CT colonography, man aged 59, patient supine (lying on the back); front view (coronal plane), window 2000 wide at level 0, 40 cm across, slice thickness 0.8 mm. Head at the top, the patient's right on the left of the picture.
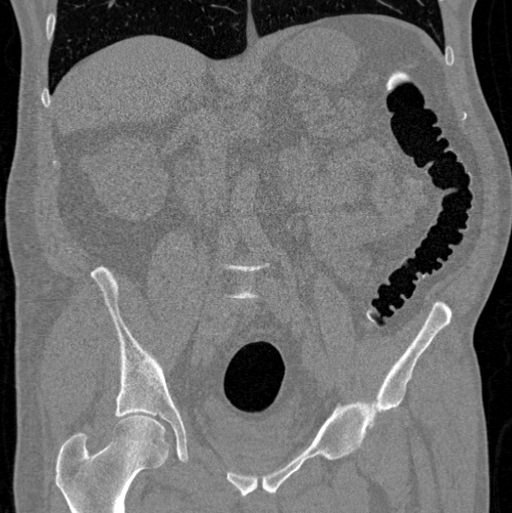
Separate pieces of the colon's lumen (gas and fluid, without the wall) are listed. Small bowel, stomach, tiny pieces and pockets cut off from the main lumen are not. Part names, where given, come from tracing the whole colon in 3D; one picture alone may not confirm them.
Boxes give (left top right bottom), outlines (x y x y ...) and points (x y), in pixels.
Colon lumen: 2 pieces.
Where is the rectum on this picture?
Near the midline, (224 342 284 411), 4.3 cm wide, no fluid.
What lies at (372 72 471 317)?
Descending colon near the sigmoid colon, 3.1 cm wide, under 5% fluid, tagged (600 HU), fluid at (387 79 408 87).